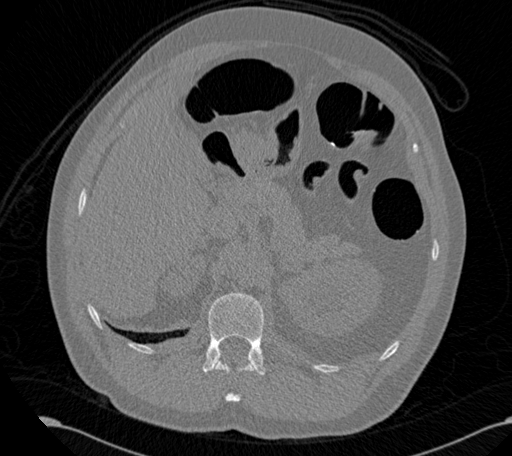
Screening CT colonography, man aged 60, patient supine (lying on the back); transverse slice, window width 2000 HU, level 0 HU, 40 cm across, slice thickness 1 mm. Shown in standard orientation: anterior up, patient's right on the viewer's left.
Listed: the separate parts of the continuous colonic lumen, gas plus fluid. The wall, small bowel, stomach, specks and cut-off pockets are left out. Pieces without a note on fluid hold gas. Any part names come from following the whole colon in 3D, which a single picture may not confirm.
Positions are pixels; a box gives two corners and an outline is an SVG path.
Level: about 12 cm above the top of the iliac crests. Colon lumen: 3 pieces.
1. Loop of colon, across the midline: x1=186 y1=59 x2=292 y2=122; 4.1 cm wide.
2. Loop of colon, on the patient's left: outline M336 83L349 84L361 92L358 112L360 119L365 113L368 92L378 99L379 111L384 105L389 110L393 122L387 135L382 137L380 134L377 137L380 132L373 128L347 130L345 133H350L352 140L344 146L336 145L323 135L317 102L320 95Z; 3.3 cm wide.
3. Loop of colon, on the patient's left: x1=373 y1=178 x2=422 y2=238; 3.7 cm wide.